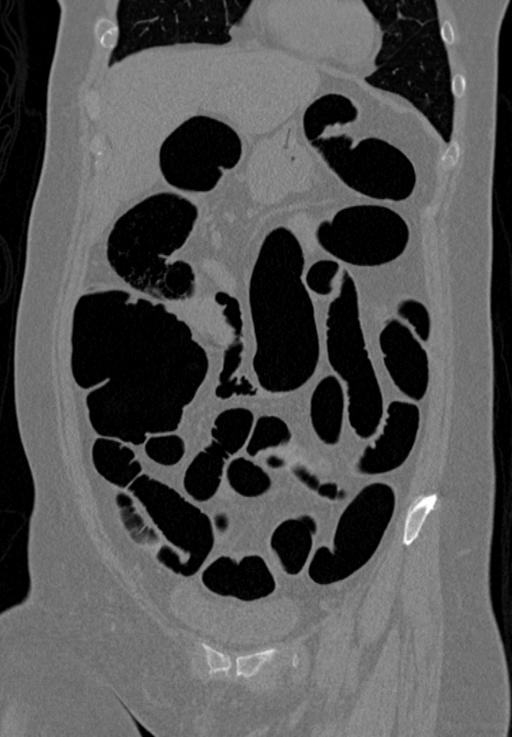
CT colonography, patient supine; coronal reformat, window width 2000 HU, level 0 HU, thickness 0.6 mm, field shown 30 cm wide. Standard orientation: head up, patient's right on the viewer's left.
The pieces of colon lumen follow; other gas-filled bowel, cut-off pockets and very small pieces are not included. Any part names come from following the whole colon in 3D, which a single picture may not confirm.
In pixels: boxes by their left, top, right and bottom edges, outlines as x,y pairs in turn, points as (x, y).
Colon lumen: 9 pieces.
1. Cecum near the ascending colon, on the patient's right: (l=72, t=291, r=207, b=444); 5.4 cm wide; filled with gas.
2. Transverse colon, on the patient's right: (l=108, t=194, r=196, b=301); 3.3 cm wide; under 5% fluid, fluid at (l=165, t=257, r=175, b=264).
3. Hepatic flexure, on the patient's right: (l=160, t=116, r=240, b=190); 3.5 cm wide; filled with gas.
4. Sigmoid colon, near the midline: (l=203, t=557, r=274, b=600); 2.2 cm wide; no fluid.
5. Transverse colon, near the midline: (l=250, t=228, r=318, b=391); 3.5 cm wide; gas only.
6. Sigmoid colon, near the midline: (l=272, t=517, r=314, b=572); 2.2 cm wide; gas only.
7. Splenic flexure running into the transverse colon, on the patient's left: outline (329,94,346,98,355,115,346,122,327,123,316,140,342,136,349,139,348,148,352,150,372,138,394,147,407,158,414,173,413,186,406,197,398,200,373,197,349,186,330,166,320,147,312,144,316,139,310,140,306,134,305,113,315,101); 3.2 cm wide; gas only.
8. Sigmoid colon, on the patient's left: outline (376,483,389,487,393,505,375,549,363,564,344,578,316,582,309,574,315,554,321,547,326,547,333,555,335,553,335,536,343,513,366,487); 2.6 cm wide; filled with gas.
9. Transverse colon, on the patient's left: (l=318, t=206, r=407, b=265); 3.5 cm wide; gas-filled, no fluid.